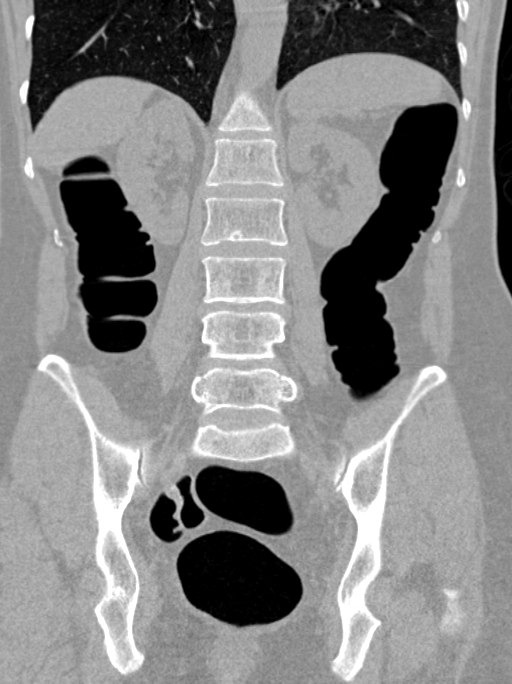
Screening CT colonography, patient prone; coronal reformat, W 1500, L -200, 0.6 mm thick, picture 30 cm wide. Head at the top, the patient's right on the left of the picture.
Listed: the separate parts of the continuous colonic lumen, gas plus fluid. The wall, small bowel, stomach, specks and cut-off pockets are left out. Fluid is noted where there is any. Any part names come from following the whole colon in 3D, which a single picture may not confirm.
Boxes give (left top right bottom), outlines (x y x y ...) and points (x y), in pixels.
5 separate pieces of colon lumen.
| Part | Side | Place | Width |
| --- | --- | --- | --- |
| hepatic flexure running into the ascending colon | on the patient's right | outline (66 180 113 180 126 202 122 209 131 212 140 224 137 230 148 235 144 243 152 246 152 271 144 275 98 277 103 283 145 280 154 284 156 301 149 313 117 313 104 318 142 322 144 335 133 349 102 350 90 338 91 314 80 294 85 276 79 268 78 233 69 222 61 194 61 183) | 3.6 cm |
| hepatic flexure | on the patient's right | outline (89 157 96 158 97 160 103 162 106 165 107 170 73 172 72 174 64 174 65 169 70 167 74 162) | 0.8 cm |
| rectum | near the midline | (177 531 301 626) | 5.0 cm |
| upper rectum or lowest sigmoid colon | near the midline | (196 467 291 533) | 3.1 cm |
| descending colon near the splenic flexure | on the patient's left | outline (441 104 455 109 456 127 437 188 438 198 430 208 432 220 424 230 419 229 417 241 410 243 411 250 394 275 377 279 374 285 385 304 382 318 392 332 393 364 398 372 375 391 359 396 342 379 332 357 339 347 327 340 323 313 328 300 321 293 322 273 338 251 351 245 384 195 390 193 382 182 380 165 399 117 410 108) | 3.7 cm |